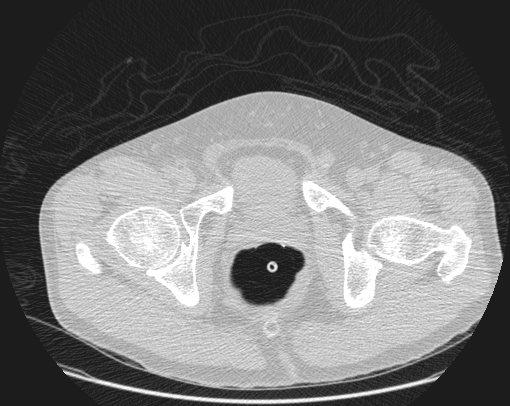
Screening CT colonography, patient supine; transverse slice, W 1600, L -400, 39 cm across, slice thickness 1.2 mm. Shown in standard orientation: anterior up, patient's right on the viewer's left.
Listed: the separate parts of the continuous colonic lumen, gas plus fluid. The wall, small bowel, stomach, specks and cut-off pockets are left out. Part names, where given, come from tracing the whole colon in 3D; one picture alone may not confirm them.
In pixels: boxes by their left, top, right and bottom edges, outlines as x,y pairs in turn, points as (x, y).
The slice lies about 18 cm below the iliac crests. The open lumen of the colon shows in one place.
| Part | Side | Place | Width | Content |
| --- | --- | --- | --- | --- |
| rectum | near the midline | (l=232, t=243, r=303, b=303) | 4.1 cm | gas, with bright residue at its wall |